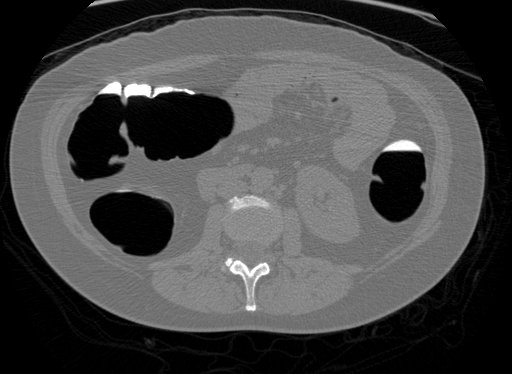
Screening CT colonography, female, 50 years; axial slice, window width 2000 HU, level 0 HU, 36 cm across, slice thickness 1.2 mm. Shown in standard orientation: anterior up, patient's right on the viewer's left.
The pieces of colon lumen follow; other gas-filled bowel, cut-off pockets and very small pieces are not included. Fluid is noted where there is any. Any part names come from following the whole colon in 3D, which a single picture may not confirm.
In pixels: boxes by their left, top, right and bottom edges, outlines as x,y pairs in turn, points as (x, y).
Position: prone (face down), as the fluid layers on the front side.
Level: about 8 cm above the iliac crests. The open lumen of the colon shows in 3 places.
1. Transverse colon, on the patient's right: outline (114,81,121,85,118,98,124,107,131,99,126,96,126,86,131,83,144,83,152,89,187,89,196,95,223,100,232,113,230,131,193,156,181,158,176,154,168,159,151,159,143,145,134,144,123,119,118,134,127,145,127,154,112,154,107,161,110,166,122,166,112,174,84,179,72,168,76,162,68,143,80,114); 4.9 cm wide; fluid fills about 10%, tagged bright, near 1540 HU, up to 11 mm deep, fluid at (l=100, t=81, r=121, b=95) and (l=126, t=83, r=195, b=98).
2. Ascending colon, on the patient's right: (l=90, t=189, r=172, b=255); 4.0 cm wide; a trace of fluid.
3. Descending colon, on the patient's left: (l=370, t=140, r=424, b=221); 3.2 cm wide; 10% of it is fluid, tagged bright, near 1000 HU, up to 9 mm deep, fluid at (l=383, t=140, r=420, b=152).